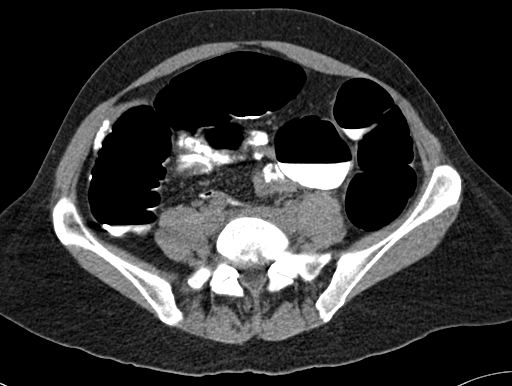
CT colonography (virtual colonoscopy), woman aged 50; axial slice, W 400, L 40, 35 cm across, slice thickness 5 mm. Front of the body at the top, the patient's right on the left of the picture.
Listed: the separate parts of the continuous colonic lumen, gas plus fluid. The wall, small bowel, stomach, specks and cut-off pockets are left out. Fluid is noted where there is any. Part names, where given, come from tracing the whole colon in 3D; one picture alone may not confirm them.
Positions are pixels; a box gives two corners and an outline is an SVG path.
Patient supine (lying on the back): fluid settles along the back wall.
Height: about 3 cm below the top of the iliac crests. The open lumen of the colon shows in 6 places.
1. Cecum-ascending junction, on the patient's right: x1=89 y1=109 x2=169 y2=234; 4.2 cm wide; about 5% fluid, tagged bright, near 360 HU, up to 9 mm deep, fluid at x1=103 y1=222 x2=148 y2=234.
2. Transverse colon, near the midline: x1=158 y1=52 x2=302 y2=125; 4.2 cm wide; gas-filled; some tagged residue lies along the wall.
3. Cecum, near the midline: x1=213 y1=127 x2=237 y2=145; 1.2 cm wide.
4. Transverse colon, on the patient's left: x1=276 y1=118 x2=349 y2=189; 3.9 cm wide; 40% of it is fluid, contrast-tagged, about 470 HU, up to 21 mm deep, fluid at x1=276 y1=159 x2=349 y2=189.
5. Sigmoid colon, on the patient's left: x1=335 y1=80 x2=391 y2=137; 3.0 cm wide; 5% of it is fluid, tagged (310 HU), up to 8 mm deep, fluid at x1=342 y1=126 x2=363 y2=137.
6. Sigmoid-descending junction, on the patient's left: outline M395 107L404 119L411 141L412 155L405 165L414 174V186L410 194L400 191L405 202L396 215L379 226L367 228L350 218L347 193L355 178L372 172L360 165V142L379 128Z; 3.5 cm wide.